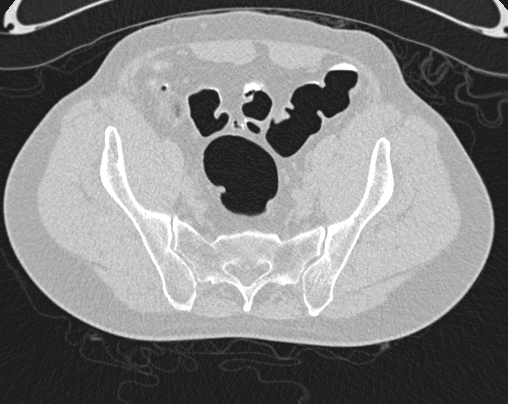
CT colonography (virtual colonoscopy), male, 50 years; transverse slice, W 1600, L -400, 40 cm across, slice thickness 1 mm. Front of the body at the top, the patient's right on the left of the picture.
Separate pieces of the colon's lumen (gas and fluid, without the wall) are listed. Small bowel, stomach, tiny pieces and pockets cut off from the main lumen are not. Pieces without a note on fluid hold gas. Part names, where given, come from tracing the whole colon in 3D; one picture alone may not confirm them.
Pixels: a box is [left, top, right, bottom], an outline [x, y, x, y, ...], a point [x, y].
The fluid lies against the front wall of the bowel, so the patient is prone.
Height: about 6 cm below the iliac crests. 3 separate pieces of colon lumen.
Colonic loop, on the patient's right, at [149, 79, 172, 89]: 0.6 cm wide, fluid-filled, almost no gas, not tagged, about 60 HU. Rectosigmoid region, near the midline, at [204, 136, 277, 214]: 4.3 cm wide. Sigmoid colon, on the patient's left, at outline [339, 64, 356, 68, 356, 81, 347, 91, 347, 105, 328, 117, 317, 109, 319, 128, 309, 134, 296, 151, 287, 156, 281, 155, 266, 138, 272, 120, 274, 124, 279, 124, 289, 119, 291, 115, 286, 108, 295, 108, 291, 101, 294, 92, 309, 84, 324, 88, 325, 77, 332, 67]: 2.5 cm wide, fluid fills about 5%, tagged bright, near 720 HU, up to 7 mm deep, fluid at [330, 64, 356, 72].